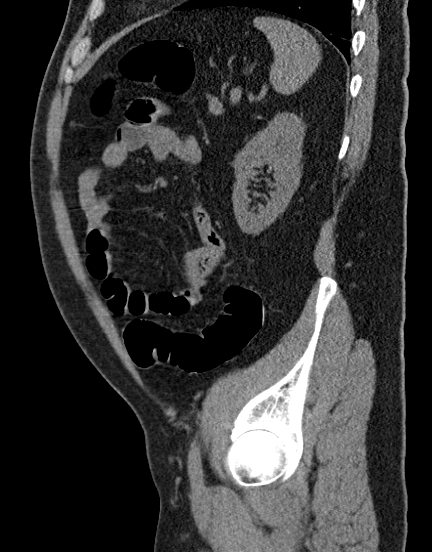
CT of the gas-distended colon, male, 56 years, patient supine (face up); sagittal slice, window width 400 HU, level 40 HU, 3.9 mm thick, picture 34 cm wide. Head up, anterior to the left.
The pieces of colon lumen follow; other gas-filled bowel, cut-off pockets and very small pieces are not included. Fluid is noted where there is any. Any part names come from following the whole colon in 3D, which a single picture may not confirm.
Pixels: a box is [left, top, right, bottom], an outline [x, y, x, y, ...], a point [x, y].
The plane lies 8 cm left of the midline. Colon lumen: 3 pieces.
| Part | Place | Width |
| --- | --- | --- |
| left colic (splenic) flexure | [122, 41, 193, 89] | 2.8 cm |
| sigmoid colon | [124, 322, 170, 366] | 2.3 cm |
| sigmoid colon near the descending colon | outline [235, 290, 252, 293, 259, 300, 260, 325, 252, 336, 229, 357, 201, 371, 187, 370, 180, 365, 178, 358, 173, 362, 171, 358, 176, 336, 196, 336, 204, 340, 205, 330, 214, 326, 222, 316, 231, 317, 234, 314, 225, 308, 232, 303, 228, 298] | 2.7 cm |